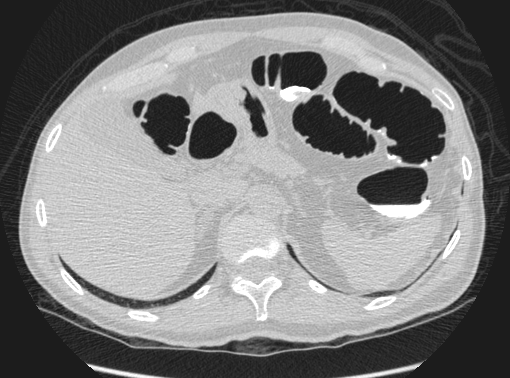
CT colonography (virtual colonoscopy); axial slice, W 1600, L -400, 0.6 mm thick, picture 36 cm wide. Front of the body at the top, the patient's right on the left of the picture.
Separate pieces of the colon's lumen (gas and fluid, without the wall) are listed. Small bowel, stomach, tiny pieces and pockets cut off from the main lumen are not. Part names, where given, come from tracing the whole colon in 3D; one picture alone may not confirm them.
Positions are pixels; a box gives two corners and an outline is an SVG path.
Patient supine (lying on the back): fluid settles along the back wall.
The slice lies about 14 cm above the top of the iliac crests. Colon lumen: 6 pieces.
1. Transverse colon, on the patient's right: x1=133 y1=101 x2=144 y2=116; 0.6 cm wide; gas only.
2. Transverse colon near the right colic (hepatic) flexure, on the patient's right: x1=142 y1=94 x2=189 y2=153; 2.7 cm wide; gas-filled, no fluid.
3. Transverse colon, near the midline: x1=252 y1=56 x2=264 y2=84; 0.8 cm wide; gas only.
4. Transverse colon, on the patient's left: x1=268 y1=52 x2=325 y2=89; 2.4 cm wide; gas-filled; some tagged residue lies along the wall.
5. Splenic flexure running into the transverse colon, on the patient's left: outline M351 72L377 79L379 88L395 82L400 84V93L408 87L425 97L442 116L444 131L437 134L443 138L440 152L420 162H409L390 152L388 147L395 146L397 141L387 135V127H371L369 117L364 121L350 113L333 94L338 81Z; 3.4 cm wide; gas-filled; some tagged residue lies along the wall.
6. Descending colon near the splenic flexure, on the patient's left: x1=358 y1=168 x2=426 y2=217; 3.3 cm wide; about 25% fluid, tagged (1040 HU), up to 13 mm deep, fluid at x1=370 y1=200 x2=422 y2=217.
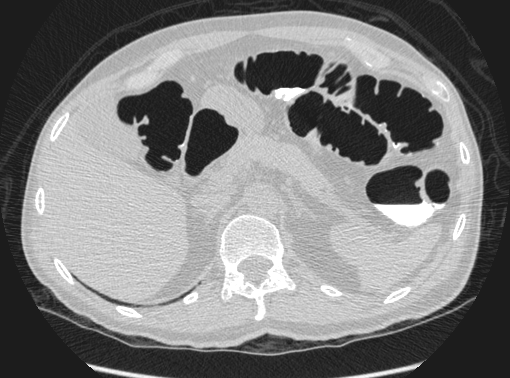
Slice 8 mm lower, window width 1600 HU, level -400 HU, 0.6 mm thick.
The open lumen of the colon shows in 5 places.
1. Transverse colon near the right colic (hepatic) flexure, on the patient's right: outline M166 81L180 86V97L190 102L191 113L183 140L176 145L179 157L173 160L166 154L160 156L171 164L165 170L154 167L146 159L150 148L142 140L147 136L140 135L138 129L149 124L148 115L144 114L138 121L134 115L129 123L120 118L118 105L123 98L145 94Z; 2.9 cm wide; gas only.
2. Transverse colon, near the midline: x1=235 y1=52 x2=322 y2=94; 2.5 cm wide; gas, with bright residue at its wall.
3. Transverse colon near the splenic flexure, on the patient's left: outline M364 75L375 79V95L379 93L380 81L385 80L400 85L396 92L398 98L408 88L430 103L427 111H435L442 123L441 132L431 140L430 147L401 151L409 145L407 141H394L385 121L377 122L355 106L357 78Z; 3.0 cm wide; no fluid.
4. Descending colon near the splenic flexure, on the patient's left: x1=366 y1=166 x2=423 y2=225; 3.1 cm wide; 35% of it is fluid, tagged bright, near 1160 HU, up to 17 mm deep, fluid at x1=373 y1=202 x2=423 y2=225.
5. Descending colon, on the patient's left: x1=426 y1=170 x2=448 y2=214; 1.5 cm wide; 15% of it is fluid, contrast-tagged, about 610 HU, up to 10 mm deep, fluid at x1=430 y1=201 x2=444 y2=214.
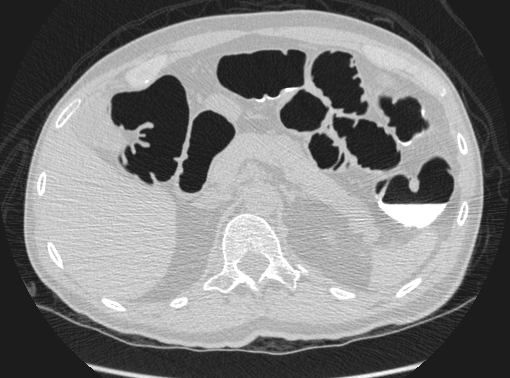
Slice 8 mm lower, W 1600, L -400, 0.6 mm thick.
Colon lumen: 4 pieces.
1. Transverse colon running into the right colic (hepatic) flexure, on the patient's right: outline M163 76L174 77L183 88L187 125L180 154L172 157L176 162L173 174L159 180L149 171L152 182H148L126 167L129 164L125 152L129 147L134 155L136 144L148 148L150 143L140 138L146 134L140 132L152 129L154 124L147 120L133 129L125 128L122 123L118 125L112 118V99L117 94L143 91Z; 3.1 cm wide; filled with gas.
2. Transverse colon, near the midline: x1=217 y1=50 x2=304 y2=101; 3.3 cm wide; under 5% fluid, tagged bright, near 410 HU, fluid at x1=256 y1=93 x2=274 y2=101.
3. Transverse colon near the splenic flexure, on the patient's left: outline M382 98L390 99L392 105L407 98L414 99L419 105L418 110L420 117L426 126H422L419 131L414 132L409 139H400L396 133V126L389 125L391 118L385 113L381 106L380 101Z; 2.1 cm wide; gas-filled; some tagged residue lies along the wall.
4. Descending colon near the splenic flexure, on the patient's left: outline M436 158L446 163L448 166L445 170L452 177V190L442 210L421 227L406 225L388 214L381 207V202L391 180L400 175L404 177L408 189L414 194L420 188L418 176L423 166Z; 2.4 cm wide; about 40% fluid, tagged bright, near 1210 HU, up to 19 mm deep, fluid at x1=381 y1=201 x2=445 y2=227.